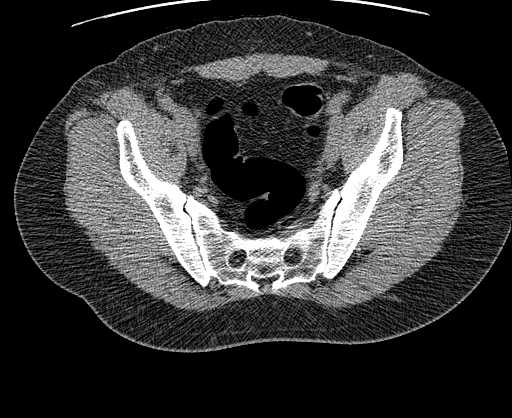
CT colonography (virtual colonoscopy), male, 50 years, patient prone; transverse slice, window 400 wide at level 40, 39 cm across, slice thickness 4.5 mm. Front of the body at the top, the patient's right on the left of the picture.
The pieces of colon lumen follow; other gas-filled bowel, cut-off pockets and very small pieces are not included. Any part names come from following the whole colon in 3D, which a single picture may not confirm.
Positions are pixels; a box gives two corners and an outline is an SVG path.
The slice lies about 9 cm below the iliac crests. 2 separate pieces of colon lumen.
1. Colon, across the midline: outline M217 122L229 125L234 136L233 160L239 157L244 164L252 159H266L296 171L303 189L295 203L267 220H253L248 215L250 207L259 201L269 202L271 191L267 189L239 199L219 186L205 156L208 128Z; 2.6 cm wide; gas-filled, no fluid.
2. Colon, on the patient's left: x1=283 y1=87 x2=319 y2=113; 1.6 cm wide; gas-filled, no fluid.